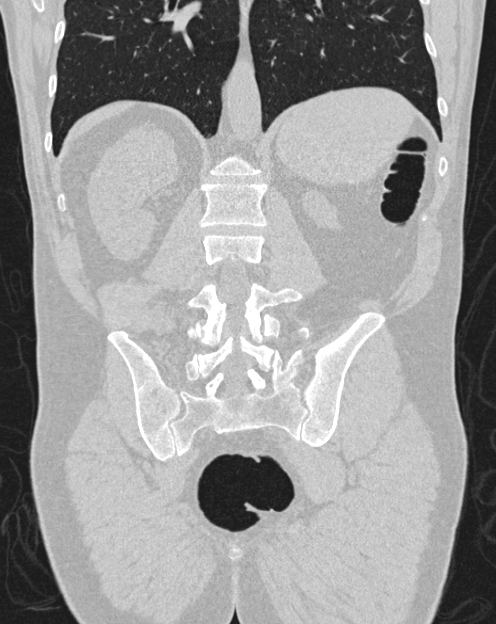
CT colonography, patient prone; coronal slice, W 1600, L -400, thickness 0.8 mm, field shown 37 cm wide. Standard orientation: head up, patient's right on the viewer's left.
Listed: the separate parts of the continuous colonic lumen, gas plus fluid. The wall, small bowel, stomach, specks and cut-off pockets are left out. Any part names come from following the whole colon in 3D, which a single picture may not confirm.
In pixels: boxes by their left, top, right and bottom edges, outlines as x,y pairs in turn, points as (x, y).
Colon lumen: 3 pieces.
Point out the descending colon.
On the patient's left, (l=381, t=154, r=423, b=222), 2.2 cm wide, filled with gas; on the patient's left, (l=399, t=138, r=425, b=150), 0.9 cm wide, no fluid.
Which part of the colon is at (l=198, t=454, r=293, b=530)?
Rectum, 3.9 cm wide, filled with gas.